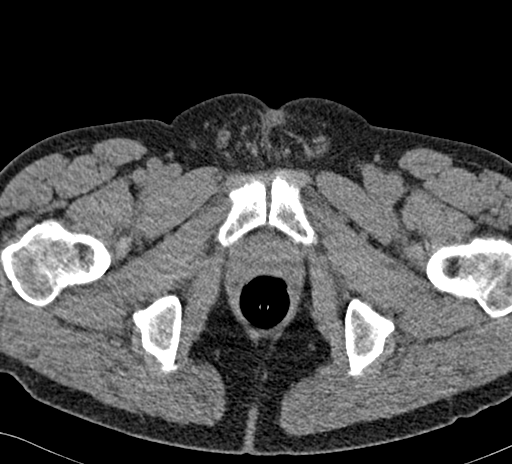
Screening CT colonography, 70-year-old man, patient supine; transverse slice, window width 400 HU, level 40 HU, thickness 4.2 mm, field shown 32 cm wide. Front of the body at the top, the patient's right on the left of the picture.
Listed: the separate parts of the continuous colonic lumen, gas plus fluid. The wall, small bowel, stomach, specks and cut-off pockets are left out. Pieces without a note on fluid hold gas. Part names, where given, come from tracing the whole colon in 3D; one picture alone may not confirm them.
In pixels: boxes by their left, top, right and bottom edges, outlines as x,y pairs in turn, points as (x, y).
Height: about 20 cm below the top of the iliac crests. Colon lumen: one piece.
1. Rectum, near the midline: (l=242, t=280, r=287, b=323); 2.7 cm wide.
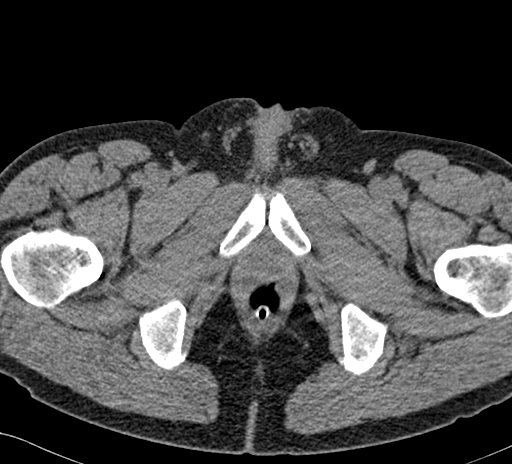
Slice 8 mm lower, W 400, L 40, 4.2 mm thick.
One piece of colon lumen.
1. Rectum, near the midline: (l=256, t=287, r=273, b=303); 0.6 cm wide.